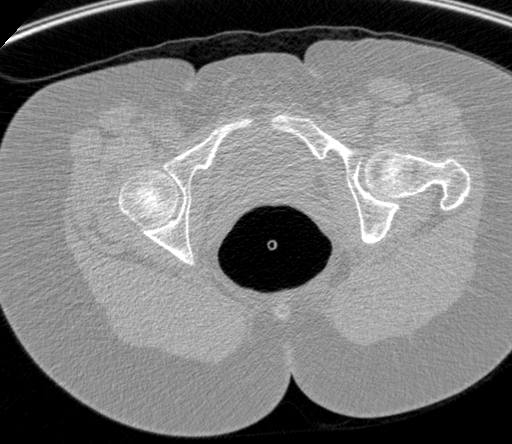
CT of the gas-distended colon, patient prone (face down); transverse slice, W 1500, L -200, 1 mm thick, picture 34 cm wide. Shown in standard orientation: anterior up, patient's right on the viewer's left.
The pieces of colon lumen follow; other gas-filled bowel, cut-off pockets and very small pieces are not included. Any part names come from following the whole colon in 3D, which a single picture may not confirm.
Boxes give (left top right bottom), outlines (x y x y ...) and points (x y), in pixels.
Height: about 13 cm below the iliac crests. The open lumen of the colon shows in one place.
| Part | Side | Place | Width | Content |
| --- | --- | --- | --- | --- |
| rectum | near the midline | (219 207 330 291) | 5.4 cm | gas only |